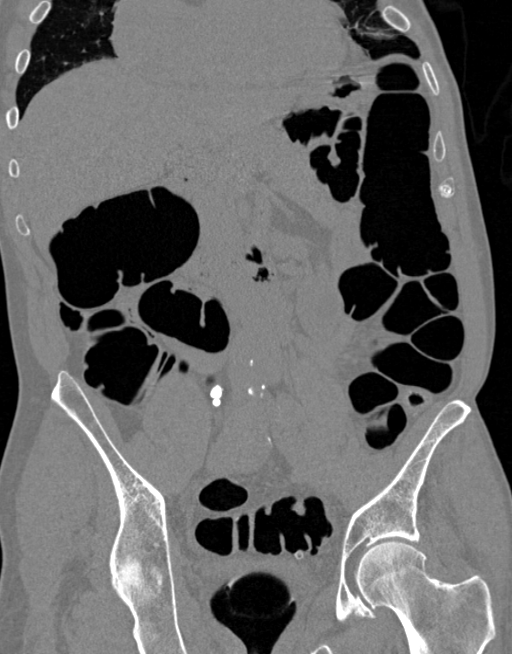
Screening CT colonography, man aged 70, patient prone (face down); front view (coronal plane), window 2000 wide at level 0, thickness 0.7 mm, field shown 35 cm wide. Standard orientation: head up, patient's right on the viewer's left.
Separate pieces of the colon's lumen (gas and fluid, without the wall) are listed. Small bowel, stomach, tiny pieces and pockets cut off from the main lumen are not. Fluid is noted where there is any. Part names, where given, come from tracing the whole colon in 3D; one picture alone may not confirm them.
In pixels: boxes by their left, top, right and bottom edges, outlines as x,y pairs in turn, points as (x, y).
Colon lumen: 12 pieces.
Transverse colon running into the right colic (hepatic) flexure, on the patient's right, at (l=50, t=187, r=198, b=307): 5.0 cm wide. Ascending colon near the cecum, on the patient's right, at (l=85, t=328, r=157, b=404): 3.9 cm wide. Ascending colon, on the patient's right, at (l=89, t=310, r=122, b=330): 1.2 cm wide. Ascending colon, on the patient's right, at (l=161, t=356, r=174, b=375): 0.5 cm wide. Sigmoid colon, near the midline, at (l=196, t=518, r=231, b=555): 2.0 cm wide. Sigmoid colon, near the midline, at (l=200, t=480, r=246, b=510): 2.0 cm wide. Cecum, near the midline, at (l=210, t=384, r=221, b=405): 0.8 cm wide, filled with fluid, tagged (1940 HU). Rectum, near the midline, at outline (254,574,279,581,288,596,284,607,294,604,290,619,269,653,258,653,255,649,248,653,242,639,217,619,211,606,218,592,227,587,224,591,228,599,237,581): 4.1 cm wide, gas-filled; some tagged residue lies along the wall. Sigmoid colon, near the midline, at (l=238, t=516, r=248, b=549): 0.7 cm wide. Sigmoid colon, on the patient's left, at (l=254, t=497, r=331, b=554): 1.7 cm wide. Transverse colon near the splenic flexure, on the patient's left, at (l=360, t=94, r=449, b=275): 4.7 cm wide. Splenic flexure, on the patient's left, at (l=377, t=64, r=418, b=89): 1.7 cm wide.